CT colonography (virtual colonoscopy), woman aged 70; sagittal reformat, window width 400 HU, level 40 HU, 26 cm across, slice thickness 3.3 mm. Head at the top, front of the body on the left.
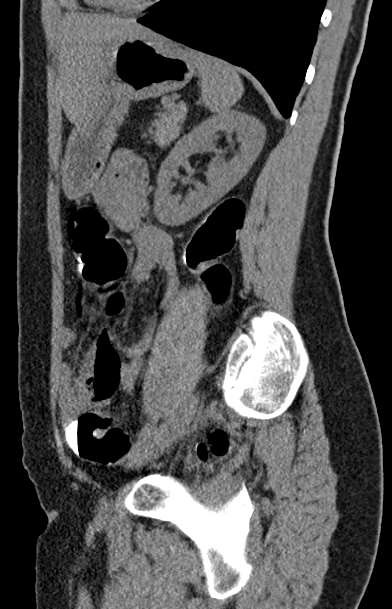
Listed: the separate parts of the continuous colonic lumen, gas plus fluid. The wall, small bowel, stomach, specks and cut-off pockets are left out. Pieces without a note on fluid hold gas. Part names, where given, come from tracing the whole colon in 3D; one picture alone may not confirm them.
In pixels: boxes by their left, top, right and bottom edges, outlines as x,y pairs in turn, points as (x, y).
Patient prone (face down): fluid settles along the front wall.
The plane lies 5 cm left of the midline. Colon lumen: 5 pieces.
1. Sigmoid colon: outline (86,415,95,416,101,422,107,423,104,426,97,424,91,429,89,434,92,439,101,441,112,430,120,430,120,437,126,438,125,448,115,458,107,461,95,460,76,452,72,448,67,439,67,429,76,419); 1.6 cm wide; 20% of it is fluid, contrast-tagged, about 1340 HU, up to 9 mm deep, fluid at (l=66, t=419, r=79, b=452).
2. Transverse colon: (l=76, t=219, r=125, b=282); 2.5 cm wide; about 5% fluid, tagged bright, near 330 HU, up to 6 mm deep, fluid at (l=78, t=258, r=86, b=271).
3. Transverse colon: (l=77, t=209, r=95, b=219); 0.5 cm wide.
4. Sigmoid colon near the descending colon: outline (230,201,236,201,242,207,240,224,233,231,234,236,230,247,214,257,202,258,189,264,187,250,193,238,216,210); 2.1 cm wide.
5. Sigmoid colon: (l=206, t=267, r=227, b=291); 1.1 cm wide.